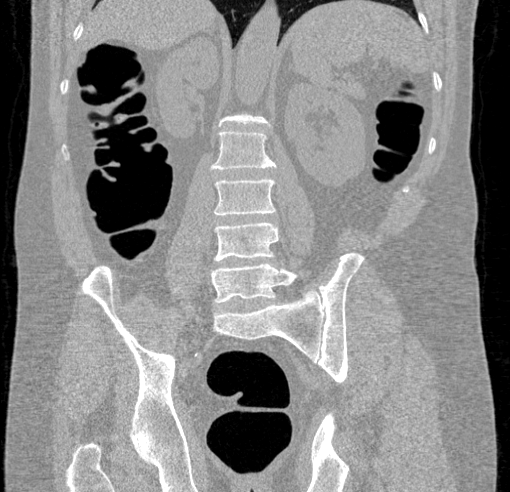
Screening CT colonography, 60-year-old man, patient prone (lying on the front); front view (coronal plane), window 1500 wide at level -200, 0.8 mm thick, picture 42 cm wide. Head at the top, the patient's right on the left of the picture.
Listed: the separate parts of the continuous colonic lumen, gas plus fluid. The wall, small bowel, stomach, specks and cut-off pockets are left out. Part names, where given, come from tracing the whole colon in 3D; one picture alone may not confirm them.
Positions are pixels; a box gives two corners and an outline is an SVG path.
Colon lumen: 7 pieces.
| Part | Side | Place | Width | Content |
| --- | --- | --- | --- | --- |
| right colic (hepatic) flexure | on the patient's right | x1=78 y1=44 x2=140 y2=104 | 3.6 cm | gas only |
| stretch from the ascending colon to the cecum | on the patient's right | x1=87 y1=116 x2=171 y2=232 | 4.5 cm | no fluid |
| cecum | on the patient's right | x1=110 y1=229 x2=154 y2=258 | 2.1 cm | filled with gas |
| ascending colon near the right colic (hepatic) flexure | on the patient's right | outline M138 93L141 94L145 99L143 106L139 111L131 113L119 111L112 115V113L120 104Z | 1.2 cm | filled with gas |
| rectum near the sigmoid colon | across the midline | x1=207 y1=351 x2=288 y2=407 | 3.6 cm | gas-filled, no fluid |
| rectum | across the midline | x1=207 y1=412 x2=290 y2=472 | 4.7 cm | gas only |
| descending colon | on the patient's left | x1=373 y1=102 x2=423 y2=181 | 3.2 cm | filled with gas |